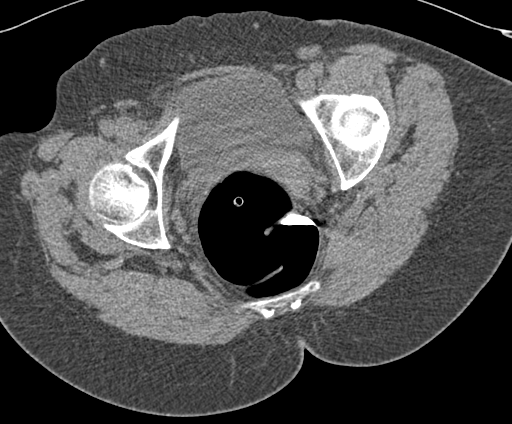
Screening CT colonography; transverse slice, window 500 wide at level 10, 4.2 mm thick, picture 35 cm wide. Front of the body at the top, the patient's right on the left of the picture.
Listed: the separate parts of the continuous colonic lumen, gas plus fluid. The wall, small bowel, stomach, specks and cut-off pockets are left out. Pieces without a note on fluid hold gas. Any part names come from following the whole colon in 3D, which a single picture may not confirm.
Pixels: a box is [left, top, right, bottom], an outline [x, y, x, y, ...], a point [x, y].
Patient prone: fluid settles along the front wall.
The slice lies about 12 cm below the iliac crests. Colon lumen: one piece.
Colonic loop, across the midline, at [199, 174, 317, 295]: 4.4 cm wide, a little fluid, contrast-tagged, about 2020 HU, up to 8 mm deep, fluid at [282, 215, 312, 226].
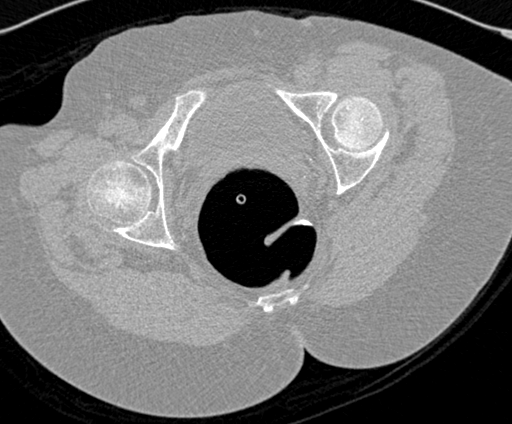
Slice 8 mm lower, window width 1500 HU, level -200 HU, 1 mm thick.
The open lumen of the colon shows in one place.
Colonic loop, across the midline, at [198, 169, 315, 286]: 4.9 cm wide, a little fluid, contrast-tagged, about 820 HU, up to 5 mm deep, fluid at [295, 220, 310, 226].
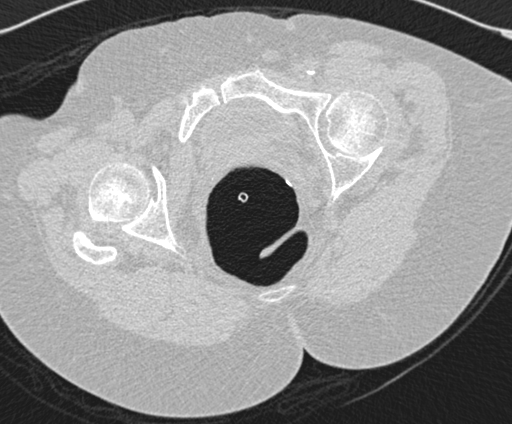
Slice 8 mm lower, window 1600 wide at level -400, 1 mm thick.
The open lumen of the colon shows in one place.
Colonic loop, near the midline, at [207, 168, 306, 285]: 5.5 cm wide.